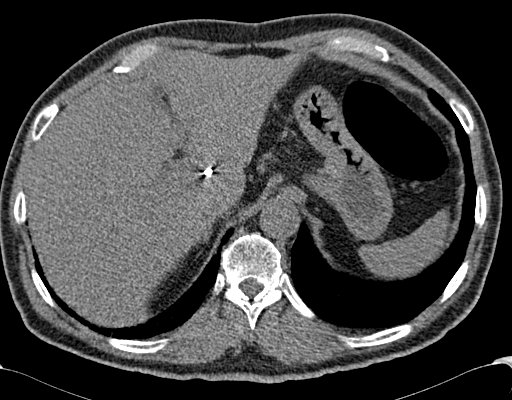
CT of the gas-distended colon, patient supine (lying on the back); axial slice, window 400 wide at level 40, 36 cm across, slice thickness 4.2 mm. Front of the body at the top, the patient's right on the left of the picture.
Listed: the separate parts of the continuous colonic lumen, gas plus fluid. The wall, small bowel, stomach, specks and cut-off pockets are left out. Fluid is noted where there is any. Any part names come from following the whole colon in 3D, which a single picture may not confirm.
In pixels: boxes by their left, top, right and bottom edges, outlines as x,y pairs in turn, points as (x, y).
Level: about 16 cm above the iliac crests. One piece of colon lumen.
Splenic flexure running into the transverse colon, on the patient's left, at outline (356,84,385,91,435,136,443,155,443,165,437,173,421,177,396,172,362,144,345,113,346,95): 4.0 cm wide.